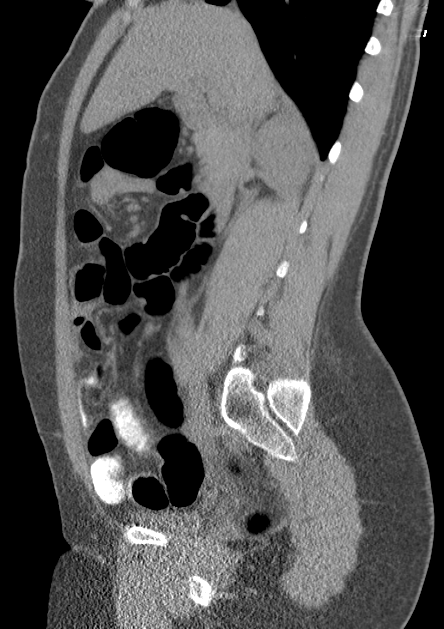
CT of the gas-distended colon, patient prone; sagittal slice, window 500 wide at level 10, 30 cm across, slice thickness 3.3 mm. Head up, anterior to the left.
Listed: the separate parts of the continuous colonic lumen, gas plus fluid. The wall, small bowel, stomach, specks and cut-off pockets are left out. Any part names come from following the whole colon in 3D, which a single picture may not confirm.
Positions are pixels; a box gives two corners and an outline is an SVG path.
The plane lies 3 cm right of the midline. 2 separate pieces of colon lumen.
Transverse colon at x1=103 y1=109 x2=176 y2=175: 3.1 cm wide, filled with gas. Sigmoid colon at x1=149 y1=365 x2=179 y2=423: 1.6 cm wide, gas-filled, no fluid.